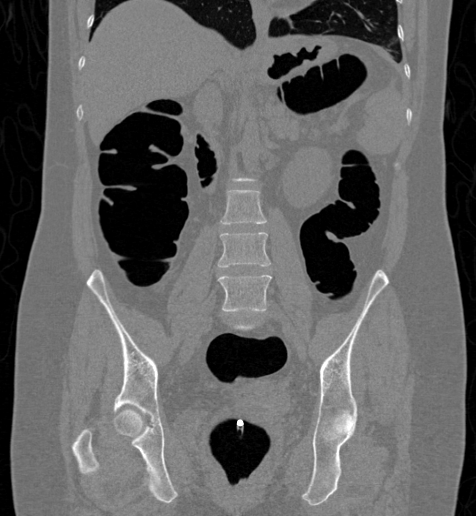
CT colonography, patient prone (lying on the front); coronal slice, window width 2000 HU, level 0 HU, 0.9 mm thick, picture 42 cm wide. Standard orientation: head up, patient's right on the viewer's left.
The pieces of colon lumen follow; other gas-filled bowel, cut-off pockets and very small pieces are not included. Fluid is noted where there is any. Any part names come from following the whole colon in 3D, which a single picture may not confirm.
Positions are pixels; a box gives two corners and an outline is an SVG path.
The open lumen of the colon shows in 6 places.
| Part | Side | Place | Width | Content |
| --- | --- | --- | --- | --- |
| stretch from the hepatic flexure to the upper cecum or lowest ascending colon | on the patient's right | x1=99 y1=113 x2=188 y2=285 | 6.1 cm | gas |
| hepatic flexure | on the patient's right | x1=148 y1=100 x2=181 y2=114 | 1.2 cm | gas |
| sigmoid colon | across the midline | x1=206 y1=333 x2=286 y2=381 | 3.7 cm | gas |
| rectum | near the midline | outline M228 420H236L235 428L237 431L240 430L238 436L240 440L244 432V420L264 430L269 440L267 450L254 469L246 477H240L233 483L213 454L210 444L213 430Z | 3.1 cm | gas, with bright residue at its wall |
| left colic (splenic) flexure running into the transverse colon | on the patient's left | outline M344 55L356 57L365 69L364 79L349 95L332 105L305 113L297 112L286 104L283 83L289 84L293 78L303 77L315 66H318L322 80V66L335 60L339 69V57Z | 3.2 cm | gas |
| descending colon near the sigmoid colon | on the patient's left | outline M350 150L359 152L370 167L378 187L379 206L376 217L359 234L340 238L328 229L324 231L329 240L347 248L355 271L349 291L332 298V292L319 290L316 285L320 281L309 276L300 233L307 219L335 205L337 200L356 208L339 194L342 167L357 165L342 162Z | 3.6 cm | gas |